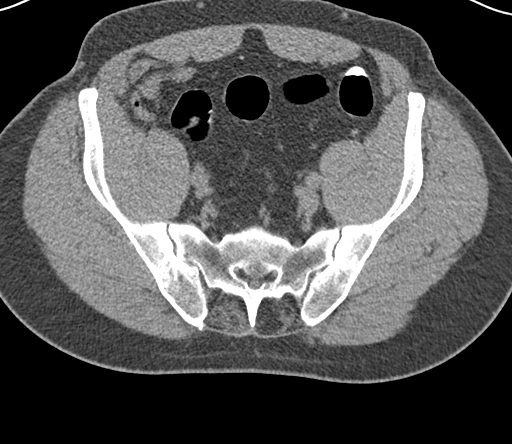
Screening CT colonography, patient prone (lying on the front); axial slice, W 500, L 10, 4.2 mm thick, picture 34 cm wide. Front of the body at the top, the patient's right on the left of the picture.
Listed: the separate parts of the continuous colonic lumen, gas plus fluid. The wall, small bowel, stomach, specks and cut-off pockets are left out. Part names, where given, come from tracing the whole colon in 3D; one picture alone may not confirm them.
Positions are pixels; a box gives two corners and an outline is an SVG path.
Level: about 8 cm below the iliac crests. The open lumen of the colon shows in 4 places.
1. Sigmoid colon, on the patient's right: outline M189 92L203 93L208 99L209 107L202 115L198 113H191L186 115L184 118V123L177 125L173 121V114L184 94H187Z; 1.4 cm wide; gas-filled, no fluid.
2. Sigmoid colon, near the midline: x1=227 y1=77 x2=267 y2=118; 2.6 cm wide; gas-filled, no fluid.
3. Sigmoid colon, on the patient's left: x1=286 y1=77 x2=323 y2=101; 1.5 cm wide; no fluid.
4. Sigmoid colon, on the patient's left: x1=341 y1=67 x2=371 y2=114; 2.0 cm wide; about 15% fluid, contrast-tagged, about 1020 HU, up to 7 mm deep, fluid at x1=347 y1=67 x2=364 y2=77.